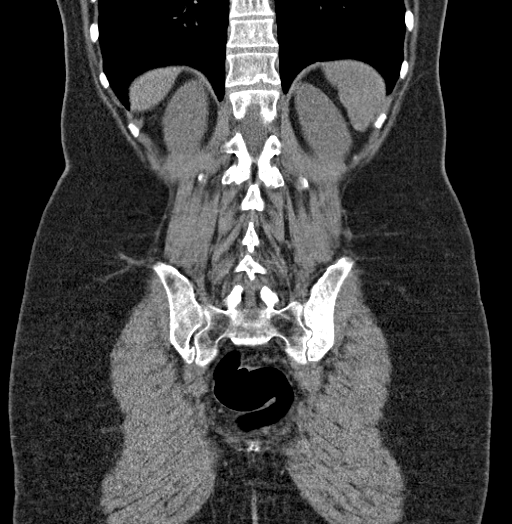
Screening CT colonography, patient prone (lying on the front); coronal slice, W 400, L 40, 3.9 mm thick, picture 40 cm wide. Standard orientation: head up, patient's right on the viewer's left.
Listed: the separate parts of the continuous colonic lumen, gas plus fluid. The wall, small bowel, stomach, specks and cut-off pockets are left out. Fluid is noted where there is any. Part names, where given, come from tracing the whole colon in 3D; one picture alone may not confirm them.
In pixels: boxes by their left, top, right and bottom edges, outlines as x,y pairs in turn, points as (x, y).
The open lumen of the colon shows in one place.
1. Rectum near the sigmoid colon, near the midline: outline (230,355,237,361,234,372,245,369,249,374,256,370,273,369,286,383,290,397,286,406,271,420,253,425,244,423,248,417,271,409,279,401,276,394,255,406,244,408,229,406,217,396,217,369); 2.9 cm wide.